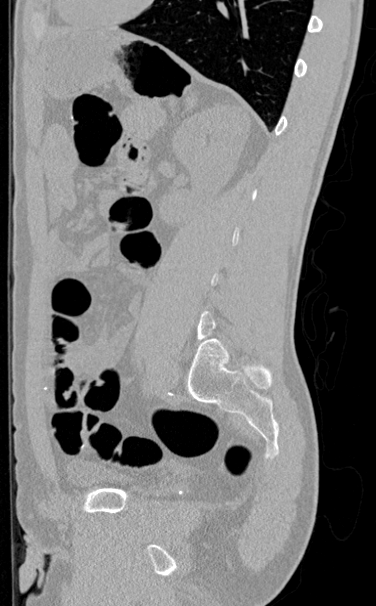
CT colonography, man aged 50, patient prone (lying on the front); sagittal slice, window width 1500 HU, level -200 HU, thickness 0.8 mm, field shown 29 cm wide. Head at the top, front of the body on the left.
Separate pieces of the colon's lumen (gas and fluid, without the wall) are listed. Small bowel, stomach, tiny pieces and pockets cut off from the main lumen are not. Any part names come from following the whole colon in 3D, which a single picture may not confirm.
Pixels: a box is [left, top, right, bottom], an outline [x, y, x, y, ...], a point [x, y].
The plane lies 4 cm left of the midline. 7 separate pieces of colon lumen.
| Part | Place | Width | Content |
| --- | --- | --- | --- |
| sigmoid colon | [52, 412, 82, 453] | 1.9 cm | no fluid |
| transverse colon | [73, 94, 121, 166] | 3.1 cm | no fluid |
| sigmoid colon | [87, 415, 98, 430] | 0.7 cm | gas-filled, no fluid |
| sigmoid colon | outline [102, 424, 107, 424, 114, 427, 121, 435, 120, 439, 112, 450, 112, 456, 108, 459, 102, 458, 97, 449, 92, 445, 90, 441, 90, 436, 92, 434, 95, 434] | 1.8 cm | filled with gas |
| sigmoid colon | [113, 437, 161, 466] | 2.2 cm | gas only |
| sigmoid colon near the rectum | [153, 410, 217, 457] | 3.4 cm | no fluid |
| rectum | [225, 446, 249, 474] | 1.8 cm | no fluid |